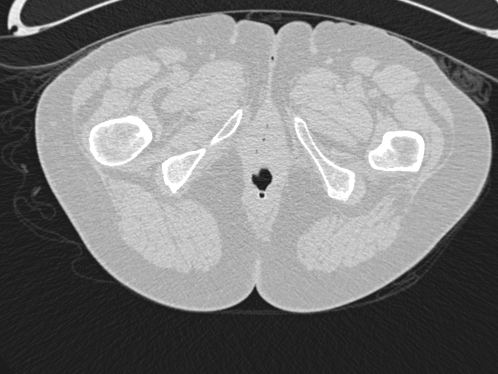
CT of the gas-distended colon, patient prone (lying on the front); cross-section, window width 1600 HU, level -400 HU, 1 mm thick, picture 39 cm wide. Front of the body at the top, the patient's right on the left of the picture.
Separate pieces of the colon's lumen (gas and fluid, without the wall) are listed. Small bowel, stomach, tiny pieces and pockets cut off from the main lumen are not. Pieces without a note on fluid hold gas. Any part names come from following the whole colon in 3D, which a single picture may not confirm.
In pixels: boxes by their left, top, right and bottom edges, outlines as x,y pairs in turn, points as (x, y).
Height: about 18 cm below the top of the iliac crests. Colon lumen: one piece.
1. Rectum, near the midline: outline (263,169,269,172,271,178,265,188,260,189,254,183,252,178,253,176,258,177,261,170); 1.0 cm wide.